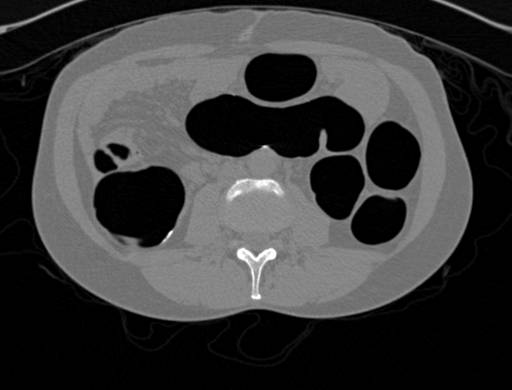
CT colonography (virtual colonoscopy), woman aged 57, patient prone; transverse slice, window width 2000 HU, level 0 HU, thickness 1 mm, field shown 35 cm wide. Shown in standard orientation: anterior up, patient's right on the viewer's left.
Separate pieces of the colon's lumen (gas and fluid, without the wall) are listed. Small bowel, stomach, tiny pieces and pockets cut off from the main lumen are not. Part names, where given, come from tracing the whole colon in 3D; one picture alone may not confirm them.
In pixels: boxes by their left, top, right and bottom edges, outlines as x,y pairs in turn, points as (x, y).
The slice lies about 4 cm above the top of the iliac crests. The open lumen of the colon shows in 6 places.
Ascending colon near the hepatic flexure, on the patient's right, at (l=94, t=167, r=184, b=246): 4.6 cm wide, gas, with bright residue at its wall. Sigmoid colon, across the midline, at (l=186, t=95, r=363, b=157): 4.1 cm wide, no fluid. Transverse colon, near the midline, at (l=245, t=54, r=315, b=100): 3.2 cm wide, filled with gas. Sigmoid colon, on the patient's left, at (l=311, t=156, r=363, b=218): 3.4 cm wide, no fluid. Descending colon, on the patient's left, at (l=351, t=196, r=405, b=243): 3.0 cm wide, gas-filled, no fluid. Transverse colon, on the patient's left, at (l=366, t=122, r=419, b=189): 3.6 cm wide, filled with gas.
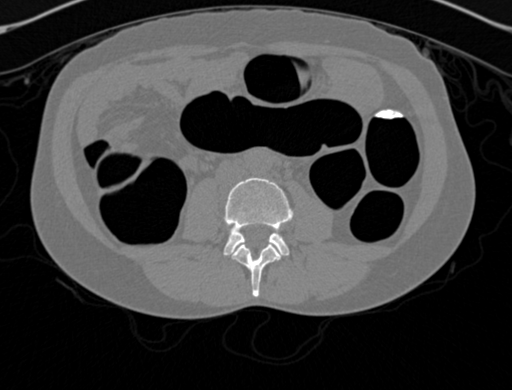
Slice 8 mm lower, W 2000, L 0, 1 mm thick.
The open lumen of the colon shows in 7 places.
Ascending colon, on the patient's right, at (l=98, t=154, r=140, b=186): 1.9 cm wide, no fluid. Ascending colon near the hepatic flexure, on the patient's right, at (l=100, t=158, r=186, b=243): 4.3 cm wide, no fluid. Sigmoid colon, across the midline, at (l=180, t=91, r=361, b=155): 3.8 cm wide, no fluid. Transverse colon, near the midline, at (l=244, t=55, r=304, b=102): 3.1 cm wide, gas-filled, no fluid. Sigmoid colon, on the patient's left, at (l=310, t=149, r=364, b=208): 3.4 cm wide, filled with gas. Descending colon, on the patient's left, at (l=350, t=191, r=402, b=241): 3.1 cm wide, no fluid. Transverse colon, on the patient's left, at (l=366, t=109, r=418, b=186): 3.5 cm wide, fluid fills about 5%, tagged bright, near 1300 HU, up to 8 mm deep, fluid at (l=375, t=109, r=402, b=119).
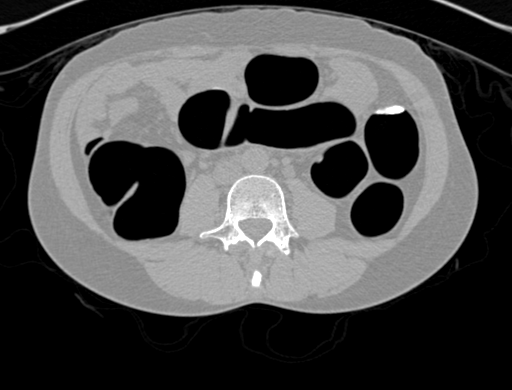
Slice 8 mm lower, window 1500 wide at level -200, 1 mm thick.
The open lumen of the colon shows in 7 places.
Ascending colon, on the patient's right, at (l=89, t=141, r=185, b=239): 3.5 cm wide, no fluid. Sigmoid colon, on the patient's right, at (l=179, t=90, r=229, b=148): 3.1 cm wide, gas-filled, no fluid. Sigmoid colon, on the patient's left, at (l=226, t=102, r=355, b=147): 2.6 cm wide, gas only. Transverse colon, near the midline, at (l=245, t=55, r=317, b=105): 3.4 cm wide, gas-filled, no fluid. Sigmoid colon, on the patient's left, at (l=311, t=141, r=367, b=197): 3.0 cm wide, filled with gas. Descending colon, on the patient's left, at (l=351, t=183, r=402, b=235): 3.1 cm wide, gas-filled, no fluid. Transverse colon, on the patient's left, at (l=365, t=106, r=417, b=178): 3.6 cm wide, about 5% fluid, tagged bright, near 1060 HU, up to 6 mm deep, fluid at (l=376, t=106, r=403, b=114).